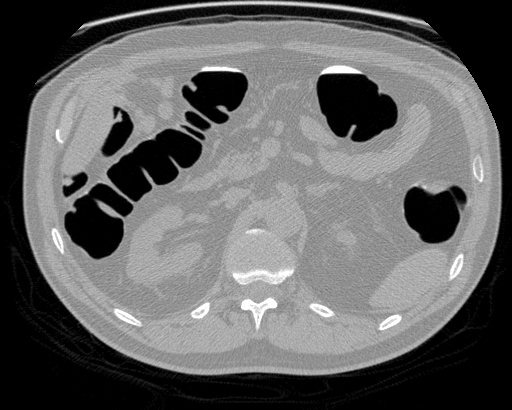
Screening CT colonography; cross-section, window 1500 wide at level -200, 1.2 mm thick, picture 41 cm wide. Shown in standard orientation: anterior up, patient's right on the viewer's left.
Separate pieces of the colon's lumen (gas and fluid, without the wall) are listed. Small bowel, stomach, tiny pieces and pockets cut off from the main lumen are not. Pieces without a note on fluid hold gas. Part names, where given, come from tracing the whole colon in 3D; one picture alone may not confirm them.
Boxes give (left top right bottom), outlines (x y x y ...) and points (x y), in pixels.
Position: prone, as the fluid layers on the front side.
Height: about 16 cm above the top of the iliac crests. The open lumen of the colon shows in 7 places.
1. Hepatic flexure, on the patient's right: outline (98 184 109 187 132 208 123 215 104 201 93 198 102 212 122 222 122 235 117 246 107 255 93 257 72 239 65 226 65 217 69 212 75 213 75 202 87 196); 3.3 cm wide.
2. Transverse colon running into the hepatic flexure, on the patient's right: outline (170 129 197 141 200 144 199 155 191 165 183 167 169 154 167 157 177 173 165 183 156 183 141 166 140 170 151 187 134 200 111 180 107 173 109 169 141 143 155 141 158 134); 2.4 cm wide.
3. Transverse colon, on the patient's right: (183 67 246 122); 3.0 cm wide; about 10% fluid, tagged bright, near 690 HU, up to 5 mm deep, fluid at (201 67 240 72).
4. Transverse colon, on the patient's right: (186 112 209 129); 0.8 cm wide.
5. Transverse colon, on the patient's left: (317 66 396 141); 4.4 cm wide; about 5% fluid, tagged bright, near 800 HU, up to 8 mm deep, fluid at (321 66 361 75).
6. Descending colon, on the patient's left: (404 187 458 242); 3.5 cm wide.
7. Descending colon, on the patient's left: (451 187 465 201); 0.8 cm wide.